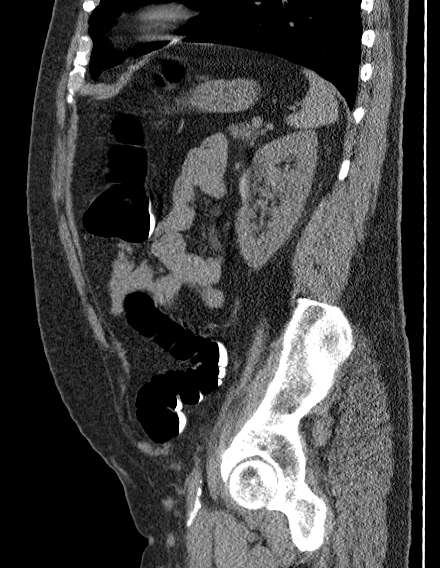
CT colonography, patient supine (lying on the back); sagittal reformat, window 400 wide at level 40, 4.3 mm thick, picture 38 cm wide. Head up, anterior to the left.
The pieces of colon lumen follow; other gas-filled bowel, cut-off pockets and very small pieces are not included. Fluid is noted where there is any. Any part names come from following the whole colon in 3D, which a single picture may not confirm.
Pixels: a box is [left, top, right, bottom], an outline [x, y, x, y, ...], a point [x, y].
The plane lies 8 cm left of the midline. Colon lumen: 6 pieces.
| Part | Place | Width | Content |
| --- | --- | --- | --- |
| loop of colon | [84, 196, 154, 240] | 3.0 cm | fluid fills about 5%, tagged bright, near 600 HU, up to 7 mm deep, fluid at [147, 210, 154, 232] |
| loop of colon | [113, 146, 143, 182] | 2.5 cm | gas |
| loop of colon | [116, 117, 138, 141] | 1.7 cm | gas |
| loop of colon | outline [135, 294, 144, 295, 149, 303, 170, 324, 175, 325, 181, 331, 168, 346, 156, 339, 161, 330, 160, 328, 152, 334, 146, 333, 134, 326, 130, 321, 128, 299] | 2.3 cm | gas |
| loop of colon | outline [186, 333, 223, 347, 226, 355, 224, 374, 221, 383, 206, 393, 197, 387, 195, 402, 184, 402, 181, 393, 176, 391, 174, 398, 181, 404, 184, 423, 169, 437, 155, 439, 138, 416, 139, 393, 153, 382, 154, 377, 170, 372, 196, 372, 203, 365, 201, 359, 192, 360, 199, 355, 199, 349, 187, 357, 178, 357, 172, 352] | 3.5 cm | about 10% fluid, tagged (800 HU), up to 10 mm deep, fluid at [215, 344, 226, 384] and [174, 402, 184, 431] |
| loop of colon | [166, 68, 177, 76] | 0.6 cm | gas |